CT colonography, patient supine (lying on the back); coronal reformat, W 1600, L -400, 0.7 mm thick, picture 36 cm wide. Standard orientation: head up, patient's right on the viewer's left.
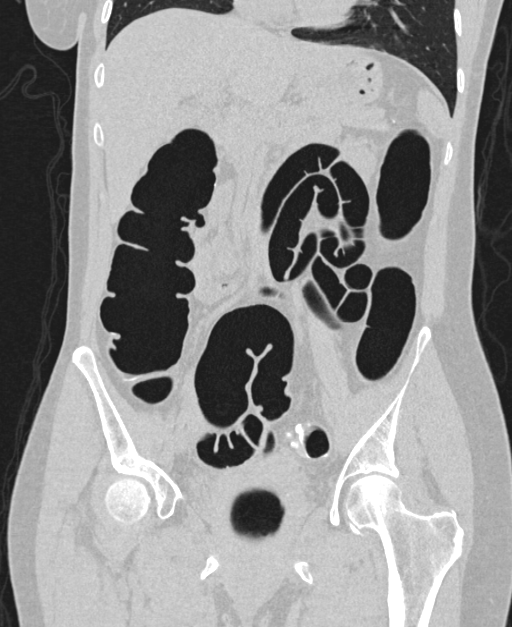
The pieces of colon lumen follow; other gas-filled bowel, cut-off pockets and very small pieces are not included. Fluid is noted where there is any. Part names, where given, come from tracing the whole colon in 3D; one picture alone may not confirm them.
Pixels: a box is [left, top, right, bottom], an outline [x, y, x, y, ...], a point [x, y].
Colon lumen: 7 pieces.
| Part | Side | Place | Width | Content |
| --- | --- | --- | --- | --- |
| ascending colon near the cecum | on the patient's right | outline [187, 129, 207, 135, 216, 158, 209, 200, 196, 211, 203, 225, 179, 218, 187, 223, 179, 229, 193, 245, 189, 260, 174, 261, 194, 280, 189, 292, 174, 295, 186, 299, 187, 327, 179, 356, 166, 369, 126, 372, 110, 353, 121, 334, 104, 326, 101, 305, 116, 296, 108, 279, 117, 247, 149, 249, 121, 238, 119, 223, 127, 212, 144, 213, 132, 202, 134, 187, 153, 155] | 4.8 cm | gas |
| cecum | on the patient's right | [133, 378, 171, 403] | 1.6 cm | gas |
| sigmoid colon | near the midline | [195, 305, 292, 426] | 3.6 cm | gas |
| rectum | near the midline | [232, 492, 282, 534] | 2.9 cm | gas |
| sigmoid colon | on the patient's left | [306, 430, 328, 456] | 1.5 cm | gas, with bright residue at its wall |
| descending colon near the sigmoid colon | on the patient's left | [356, 268, 414, 379] | 3.1 cm | gas |
| descending colon | on the patient's left | [377, 130, 429, 238] | 3.5 cm | gas |